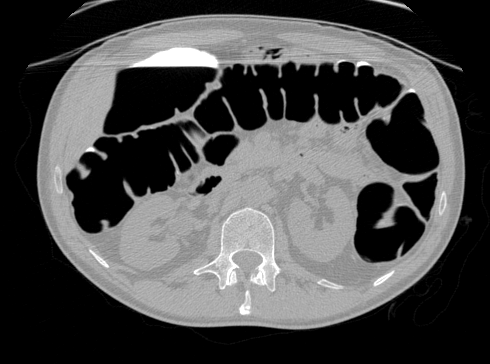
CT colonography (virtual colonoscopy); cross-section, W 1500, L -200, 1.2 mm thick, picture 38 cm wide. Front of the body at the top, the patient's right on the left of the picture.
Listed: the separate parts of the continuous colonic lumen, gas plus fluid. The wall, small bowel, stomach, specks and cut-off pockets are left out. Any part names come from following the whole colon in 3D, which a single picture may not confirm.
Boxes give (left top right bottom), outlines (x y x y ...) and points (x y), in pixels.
Patient prone (face down): fluid settles along the front wall.
The slice lies about 10 cm above the iliac crests. 6 separate pieces of colon lumen.
Colon, on the patient's right, at outline (171 124 178 125 197 160 180 143 190 165 181 171 173 154 167 152 174 168 171 185 154 192 148 185 145 193 138 195 123 178 122 187 132 205 114 225 102 218 100 230 83 229 77 221 72 203 74 193 66 178 73 170 81 180 90 174 91 168 80 160 86 150 93 148 104 161 107 153 94 145 99 138 115 138 121 143 125 136 136 139 140 131): 3.8 cm wide, a little fluid, contrast-tagged, about 770 HU, up to 4 mm deep, fluid at (86 148 94 152). Colon, on the patient's right, at outline (172 48 192 48 212 56 217 65 212 80 204 82 204 89 182 111 176 106 173 114 163 120 129 131 105 132 120 67): 4.8 cm wide, fluid fills about 20%, tagged (900 HU), up to 18 mm deep, fluid at (120 48 217 70). Colon, on the patient's right, at (180 121 196 130): 0.5 cm wide, filled with gas. Colon, across the midline, at outline (341 60 353 64 354 77 367 66 374 77 395 79 398 94 383 106 376 101 365 114 354 96 358 117 353 121 341 109 338 121 323 119 316 92 307 120 288 119 281 86 277 119 258 88 265 115 258 127 243 128 223 95 230 130 208 132 194 115 223 86 224 70 235 64 243 75 249 66 254 76 255 66 272 66 281 78 290 62 296 71 314 66 316 77 325 64 337 73): 2.9 cm wide, gas-filled; some tagged residue lies along the wall. Colon, on the patient's left, at outline (375 183 389 186 392 193 390 204 373 224 374 229 394 226 397 223 395 214 400 207 409 208 424 226 420 236 404 253 403 241 395 257 388 260 372 261 360 254 355 246 358 197 365 187): 2.5 cm wide, filled with gas. Colon, on the patient's left, at outline (410 93 419 100 423 112 419 121 429 132 438 156 433 168 416 173 400 171 385 162 366 133 374 120 388 125 393 109): 4.0 cm wide, gas only.
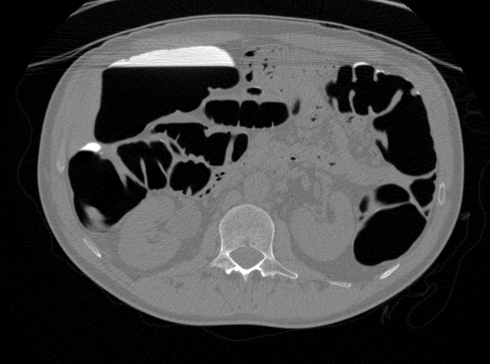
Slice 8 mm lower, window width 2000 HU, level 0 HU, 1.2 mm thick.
Colon lumen: 6 pieces.
Colon, on the patient's right, at outline (90 142 98 144 98 158 111 163 125 189 128 177 146 190 139 202 111 224 106 223 107 218 95 206 87 203 81 205 85 216 83 223 75 207 69 163 78 149): 3.5 cm wide, about 5% fluid, tagged bright, near 1040 HU, up to 12 mm deep, fluid at (78 142 99 156). Colon, on the patient's right, at outline (192 46 224 50 237 72 236 83 225 88 209 85 208 94 195 108 177 108 163 114 135 135 109 142 97 139 95 125 102 102 103 73 111 63 149 51): 5.2 cm wide, 25% of it is fluid, contrast-tagged, about 820 HU, up to 19 mm deep, fluid at (107 46 233 69). Colon, on the patient's right, at outline (138 142 143 142 149 148 151 143 160 142 170 154 170 162 165 170 161 162 157 158 155 160 165 178 164 186 158 188 149 187 146 164 141 156 139 157 139 166 143 181 126 165 120 156 118 152 120 146): 1.5 cm wide, gas-filled, no fluid. Colon, on the patient's left, at outline (346 66 351 68 353 83 358 79 355 68 370 66 374 82 382 73 411 84 409 93 420 97 425 110 435 154 432 169 420 174 405 173 385 159 377 144 388 150 387 132 376 128 374 120 389 113 401 100 401 88 383 109 374 111 369 104 364 114 356 111 356 92 351 88 347 95 350 110 339 109 338 99 328 94 327 88 337 82 340 68): 3.4 cm wide, gas-filled; some tagged residue lies along the wall. Colon, on the patient's left, at (354 204 425 264): 3.7 cm wide, gas-filled, no fluid. Colon, on the patient's left, at (377 184 408 203): 1.4 cm wide, gas only.
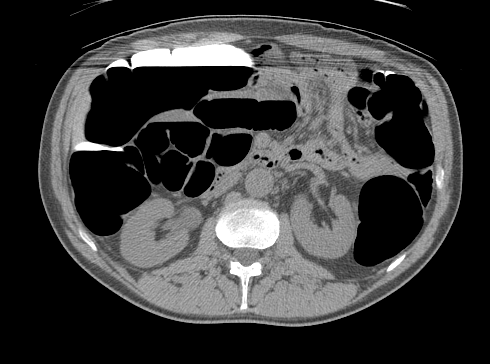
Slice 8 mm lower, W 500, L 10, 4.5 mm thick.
Colon lumen: 7 pieces.
Colon, on the patient's right, at outline (83 143 119 148 122 155 118 160 123 169 128 174 131 169 137 172 149 186 148 195 138 204 114 213 120 224 110 233 93 231 76 204 76 179 71 177 71 161 78 166 86 159 88 151 74 152): 4.3 cm wide, about 5% fluid, tagged bright, near 500 HU, up to 9 mm deep, fluid at (74 143 108 154). Colon, on the patient's right, at outline (212 45 230 45 247 55 251 66 243 85 209 87 188 108 160 109 120 144 88 139 92 84 101 78 112 90 109 65 117 60 129 62 136 53 147 50): 4.7 cm wide, about 25% fluid, tagged bright, near 810 HU, up to 22 mm deep, fluid at (108 45 251 72). Colon, on the patient's right, at (126 147 142 170): 0.7 cm wide, gas-filled, no fluid. Colon, on the patient's right, at (144 156 158 180): 0.9 cm wide, gas-filled, no fluid. Colon, on the patient's left, at (350 88 367 106): 1.1 cm wide, gas-filled, no fluid. Colon, on the patient's left, at (355 177 421 264): 4.3 cm wide, filled with gas. Colon, on the patient's left, at outline (377 74 382 75 385 85 390 75 404 76 419 91 417 115 430 137 433 151 429 164 404 165 378 142 376 130 393 120 395 110 390 107 381 117 375 117 370 111 369 103 374 95 385 92 385 87 375 82): 3.3 cm wide, gas, with bright residue at its wall.